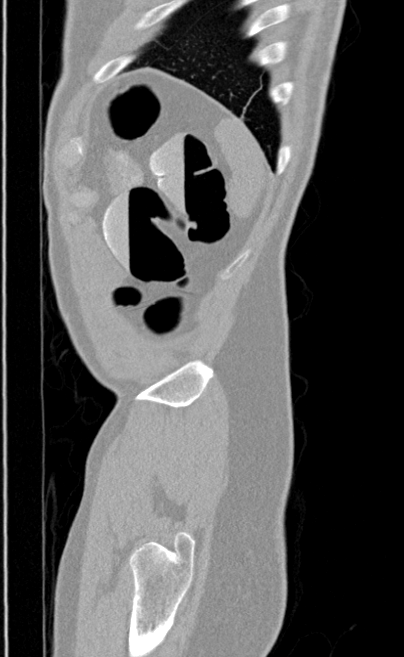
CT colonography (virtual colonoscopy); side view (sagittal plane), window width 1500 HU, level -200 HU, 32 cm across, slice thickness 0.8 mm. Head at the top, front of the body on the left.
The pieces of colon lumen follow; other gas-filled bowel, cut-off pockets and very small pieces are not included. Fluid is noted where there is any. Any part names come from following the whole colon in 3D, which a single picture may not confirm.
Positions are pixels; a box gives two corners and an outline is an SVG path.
The fluid lies against the front wall of the bowel, so the patient is prone (lying on the front).
The plane lies 12 cm left of the midline. 4 separate pieces of colon lumen.
1. Colon: x1=102 y1=187 x2=184 y2=280; 3.9 cm wide; about 30% fluid, about 150 HU, up to 23 mm deep, fluid at x1=102 y1=190 x2=130 y2=267.
2. Colon: x1=110 y1=86 x2=159 y2=138; 3.4 cm wide.
3. Colon: x1=144 y1=298 x2=179 y2=333; 2.3 cm wide.
4. Colon: outline M182 134L204 145L211 164L192 174L201 175L215 169L223 179L222 201L229 225L212 242L190 239L189 229L195 230L197 222L190 219L186 210L168 201L158 185L162 177L155 175L150 165L155 150Z; 3.3 cm wide; fluid fills about 35%, about 140 HU, up to 30 mm deep, fluid at x1=149 y1=134 x2=186 y2=211.